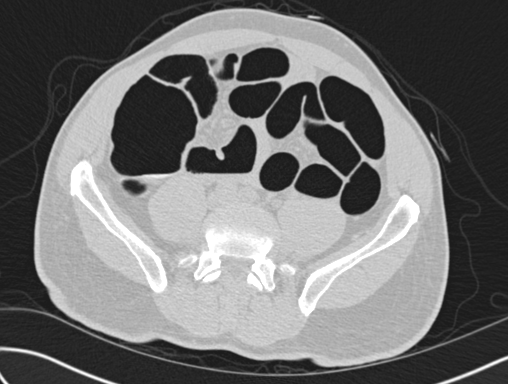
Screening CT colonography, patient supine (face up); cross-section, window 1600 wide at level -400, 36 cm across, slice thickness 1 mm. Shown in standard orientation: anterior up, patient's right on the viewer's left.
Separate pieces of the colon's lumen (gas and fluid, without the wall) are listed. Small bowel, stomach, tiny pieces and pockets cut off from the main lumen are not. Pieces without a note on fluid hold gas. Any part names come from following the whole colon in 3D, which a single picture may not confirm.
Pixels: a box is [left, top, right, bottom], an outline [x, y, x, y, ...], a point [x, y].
Level: about 2 cm below the iliac crests. The open lumen of the colon shows in 3 places.
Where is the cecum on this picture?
On the patient's right, [111, 75, 196, 175], 5.3 cm wide, gas, with bright residue at its wall; cecum near the ascending colon, on the patient's right, [124, 181, 143, 192], 0.7 cm wide.
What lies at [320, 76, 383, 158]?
Junction of the sigmoid and descending colon, 2.6 cm wide.